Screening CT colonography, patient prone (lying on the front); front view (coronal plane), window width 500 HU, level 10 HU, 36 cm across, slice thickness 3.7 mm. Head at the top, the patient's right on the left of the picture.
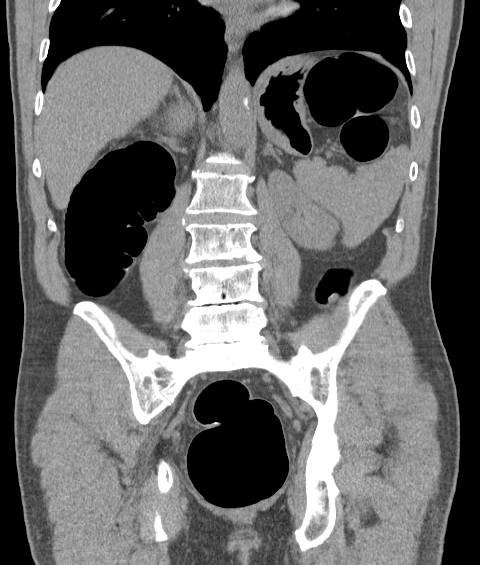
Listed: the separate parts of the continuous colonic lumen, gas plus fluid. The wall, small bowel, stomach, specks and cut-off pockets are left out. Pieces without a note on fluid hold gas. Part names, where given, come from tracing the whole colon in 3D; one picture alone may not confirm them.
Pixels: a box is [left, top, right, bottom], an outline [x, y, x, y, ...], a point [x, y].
5 separate pieces of colon lumen.
1. Hepatic flexure running into the ascending colon, on the patient's right: outline [140, 143, 153, 144, 169, 155, 174, 170, 172, 195, 162, 209, 153, 197, 149, 199, 155, 210, 150, 219, 135, 210, 142, 222, 126, 222, 124, 227, 143, 229, 144, 244, 136, 255, 121, 250, 131, 260, 119, 267, 121, 275, 110, 288, 88, 292, 79, 281, 107, 278, 93, 274, 73, 276, 68, 269, 66, 220, 72, 195, 85, 175, 106, 155, 129, 152]; 4.6 cm wide.
2. Rectum near the sigmoid colon, near the midline: [188, 382, 287, 506]; 6.1 cm wide.
3. Descending colon running into the splenic flexure, on the patient's left: [305, 54, 396, 124]; 3.8 cm wide.
4. Junction of the sigmoid and descending colon, on the patient's left: outline [331, 271, 343, 272, 346, 276, 346, 283, 343, 288, 332, 291, 326, 295, 324, 301, 321, 301, 318, 297, 319, 287, 325, 277]; 1.4 cm wide.
5. Descending colon, on the patient's left: [341, 118, 386, 160]; 2.8 cm wide.